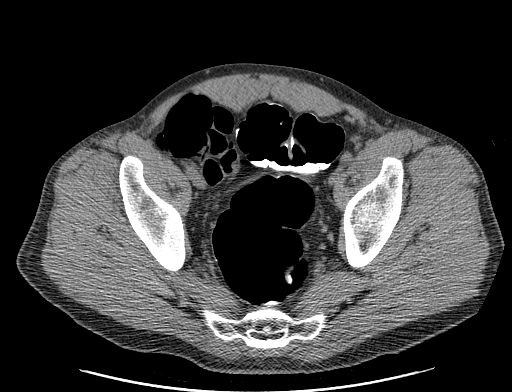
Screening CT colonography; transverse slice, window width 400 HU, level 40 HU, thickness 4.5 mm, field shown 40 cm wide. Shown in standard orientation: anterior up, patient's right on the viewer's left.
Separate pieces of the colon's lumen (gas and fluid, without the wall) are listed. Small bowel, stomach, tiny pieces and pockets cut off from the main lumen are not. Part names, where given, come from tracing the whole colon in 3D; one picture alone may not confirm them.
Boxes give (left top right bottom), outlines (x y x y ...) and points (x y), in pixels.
Position: supine (face up), as the fluid layers on the posterior side.
The slice lies about 11 cm below the top of the iliac crests. 4 separate pieces of colon lumen.
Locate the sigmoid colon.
Sigmoid colon near the rectum, across the midline, (213 177 312 303), 5.4 cm wide, a little fluid, contrast-tagged, about 430 HU, up to 4 mm deep, fluid at (267 299 276 303); near the midline, outline (263 104 286 111 278 124 281 127 290 120 290 127 277 147 285 147 286 157 291 160 295 157 293 147 304 159 309 158 306 145 295 132 301 116 310 115 321 125 339 127 343 135 342 146 327 167 318 165 315 171 301 172 253 163 256 161 249 158 251 152 239 145 238 134 243 130 241 123), 3.0 cm wide, fluid fills about 10%, tagged bright, near 850 HU, fluid at outline (265 157 269 160 275 160 280 165 287 165 289 162 287 158 293 160 292 164 294 166 302 165 306 161 306 159 310 162 320 161 325 163 329 162 329 164 325 168 321 168 322 167 318 165 315 171 301 172 291 168 276 168 268 164 266 166 257 165 252 162 255 162 255 160 262 160).
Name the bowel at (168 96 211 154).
Cecum, 2.8 cm wide, gas only.
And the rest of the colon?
Rectum, (295 265 303 280), 0.6 cm wide, gas only.
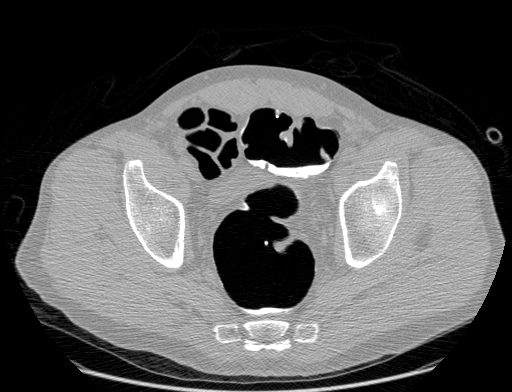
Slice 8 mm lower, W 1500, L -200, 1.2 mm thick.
3 separate pieces of colon lumen.
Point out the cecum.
On the patient's right, (178 108 203 128), 1.4 cm wide, gas only.
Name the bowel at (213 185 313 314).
Stretch from the rectum to the sigmoid colon, 5.0 cm wide, under 5% fluid, tagged (710 HU), up to 7 mm deep, fluid at (242 306 291 314).
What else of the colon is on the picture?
Sigmoid colon, near the midline, outline (266 108 273 110 277 119 282 113 291 119 287 128 278 133 278 138 288 148 294 143 294 129 301 132 304 118 310 118 320 130 332 131 337 140 332 157 323 146 319 148 323 156 321 164 328 163 327 167 303 177 272 172 267 161 263 168 251 163 249 161 263 159 245 155 249 144 244 143 242 137 251 114), 2.6 cm wide, 15% of it is fluid, tagged bright, near 940 HU, fluid at (250 159 328 177).
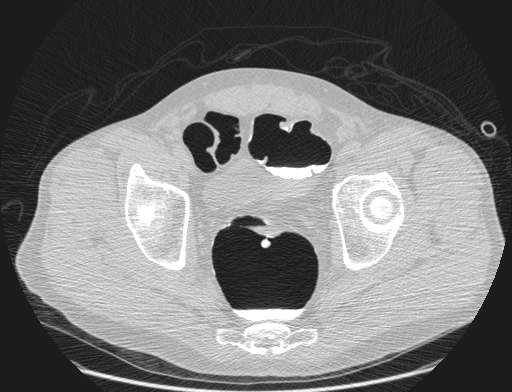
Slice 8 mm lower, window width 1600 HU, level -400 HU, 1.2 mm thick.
Colon lumen: 2 pieces.
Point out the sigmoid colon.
Near the midline, (249 114 330 178), 3.5 cm wide, about 15% fluid, contrast-tagged, about 940 HU, up to 12 mm deep, fluid at (266 163 326 178).
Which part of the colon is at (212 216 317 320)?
Rectum near the sigmoid colon, 5.6 cm wide, about 10% fluid, tagged bright, near 840 HU, up to 12 mm deep, fluid at (233 305 303 320).